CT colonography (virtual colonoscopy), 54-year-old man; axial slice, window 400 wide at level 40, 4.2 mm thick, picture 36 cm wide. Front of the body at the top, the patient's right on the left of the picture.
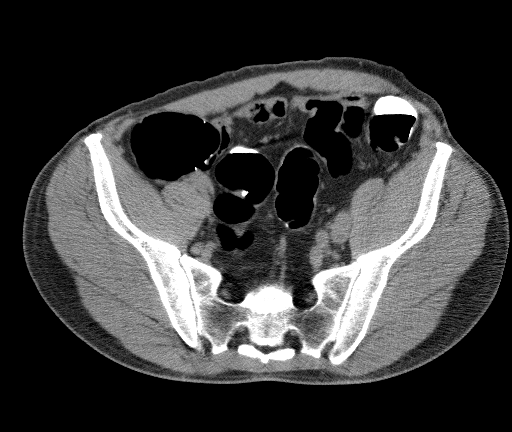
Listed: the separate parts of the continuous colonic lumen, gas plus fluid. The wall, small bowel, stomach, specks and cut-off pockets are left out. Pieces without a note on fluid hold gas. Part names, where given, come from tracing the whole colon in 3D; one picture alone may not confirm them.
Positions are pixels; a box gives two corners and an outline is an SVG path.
The fluid lies against the front wall of the bowel, so the patient is prone.
Level: about 8 cm below the top of the iliac crests. The open lumen of the colon shows in 5 places.
Cecum, on the patient's right, at x1=133 y1=114 x2=217 y2=178: 4.3 cm wide. Sigmoid colon, on the patient's right, at x1=215 y1=197 x2=250 y2=222: 1.7 cm wide. Sigmoid colon, near the midline, at outline M236 148L255 150L267 162L272 171V182L268 190L256 202L248 199L250 191L247 188L236 184H226L218 177L219 165Z: 2.6 cm wide, 10% of it is fluid, tagged (860 HU), up to 5 mm deep, fluid at x1=231 y1=148 x2=258 y2=154. Sigmoid colon, near the midline, at x1=277 y1=150 x2=317 y2=219: 2.5 cm wide. Sigmoid colon, on the patient's left, at x1=371 y1=97 x2=414 y2=149: 2.5 cm wide, 40% of it is fluid, tagged (2050 HU), up to 15 mm deep, fluid at x1=377 y1=97 x2=414 y2=117.
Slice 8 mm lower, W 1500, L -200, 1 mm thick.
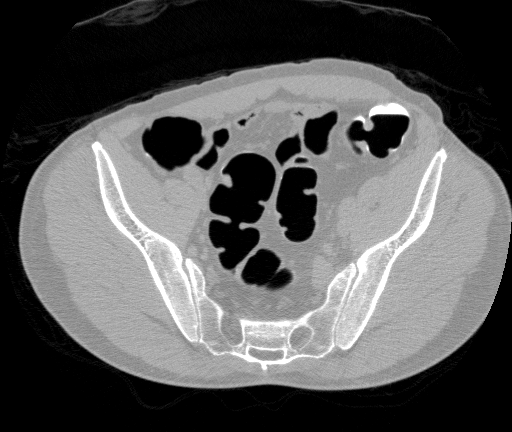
The open lumen of the colon shows in 5 places.
Cecum, on the patient's right, at x1=143 y1=117 x2=202 y2=169: 3.3 cm wide. Sigmoid colon near the rectum, near the midline, at outline M242 154L266 159L274 170V180L267 199L257 201L263 208L258 218L253 222L240 221L237 225L242 231L255 229L257 242L228 268L220 258L226 249L214 245L210 224L212 221L229 224L232 220L213 212L210 199L219 185L233 186L231 175L223 171L233 158Z: 3.0 cm wide. Upper rectum or lowest sigmoid colon, near the midline, at x1=243 y1=250 x2=289 y2=286: 2.0 cm wide. Sigmoid colon, near the midline, at x1=277 y1=168 x2=316 y2=240: 2.3 cm wide. Sigmoid colon, on the patient's left, at outline M390 103L398 104L406 110L408 113L407 125L398 144L388 147L384 156H377L372 153L365 139H352L349 132L358 116L364 118L361 121V128L366 132L371 131L375 126L370 115L371 109Z: 2.3 cm wide, fluid fills about 25%, tagged (1890 HU), up to 11 mm deep, fluid at x1=370 y1=103 x2=408 y2=117 and x1=355 y1=116 x2=364 y2=122.
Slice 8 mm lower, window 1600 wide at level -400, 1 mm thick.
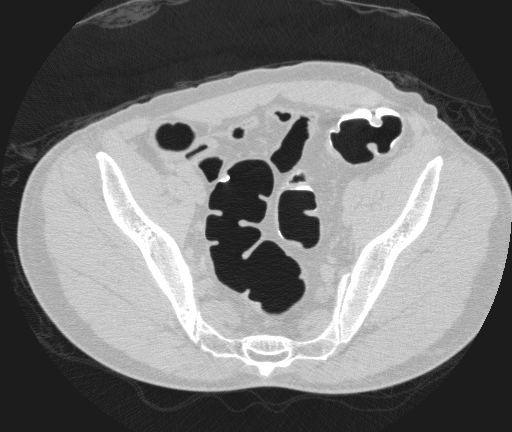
Colon lumen: 4 pieces.
Cecum, on the patient's right, at x1=157 y1=123 x2=192 y2=149: 1.8 cm wide. Sigmoid colon near the rectum, near the midline, at outline M248 160L263 161L269 167L272 187L268 195H257L265 202L259 221H237L240 227L255 228L260 233L240 256L246 260L263 242H272L296 263L297 278L304 287L297 300L278 312L267 311L261 301L250 298L248 287L238 291L219 279L210 250L219 241L206 236L207 218L223 214L221 209L210 208L212 192L219 182L225 184L230 180L228 170Z: 3.5 cm wide, gas-filled; some tagged residue lies along the wall. Sigmoid colon, near the midline, at x1=279 y1=191 x2=318 y2=247: 2.0 cm wide, gas-filled; some tagged residue lies along the wall. Sigmoid colon, on the patient's left, at x1=332 y1=108 x2=400 y2=162: 2.4 cm wide, fluid fills about 25%, tagged (1580 HU), fluid at x1=339 y1=108 x2=399 y2=127.